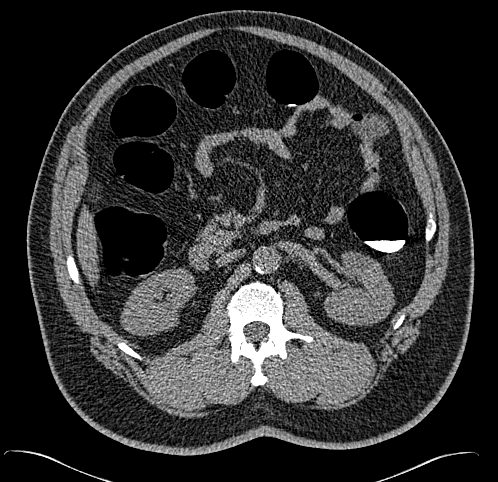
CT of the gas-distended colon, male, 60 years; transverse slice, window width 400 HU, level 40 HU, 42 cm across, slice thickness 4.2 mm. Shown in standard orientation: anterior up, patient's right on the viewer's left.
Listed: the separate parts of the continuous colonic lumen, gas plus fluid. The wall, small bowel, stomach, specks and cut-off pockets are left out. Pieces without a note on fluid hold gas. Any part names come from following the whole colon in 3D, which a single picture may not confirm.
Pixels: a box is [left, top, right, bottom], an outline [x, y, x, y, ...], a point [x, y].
Patient supine: fluid settles along the posterior wall.
The slice lies about 9 cm above the top of the iliac crests. The open lumen of the colon shows in 6 places.
| Part | Side | Place | Width | Content |
| --- | --- | --- | --- | --- |
| ascending colon | on the patient's right | [97, 208, 165, 273] | 3.5 cm | gas |
| transverse colon | on the patient's right | [112, 86, 174, 134] | 3.8 cm | gas |
| transverse colon near the right colic (hepatic) flexure | on the patient's right | [115, 143, 172, 191] | 3.0 cm | gas |
| transverse colon | on the patient's right | [184, 51, 234, 106] | 3.7 cm | gas |
| transverse colon | on the patient's left | [268, 53, 315, 105] | 3.1 cm | gas |
| descending colon | on the patient's left | [349, 195, 406, 251] | 3.8 cm | fluid fills about 20%, tagged bright, near 1200 HU, up to 12 mm deep, fluid at [365, 238, 403, 251] |
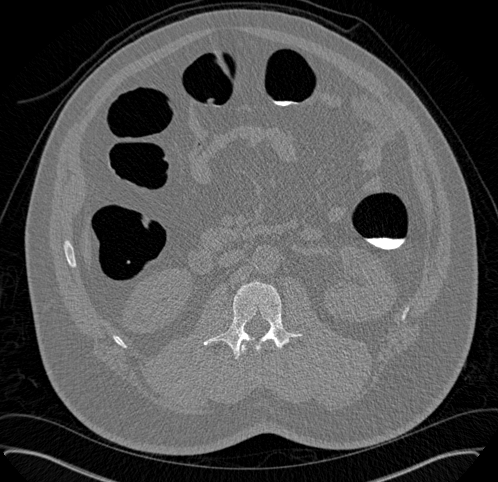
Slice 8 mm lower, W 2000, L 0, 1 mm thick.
7 separate pieces of colon lumen.
| Part | Side | Place | Width | Content |
| --- | --- | --- | --- | --- |
| ascending colon | on the patient's right | [92, 205, 165, 279] | 4.3 cm | gas |
| transverse colon | on the patient's right | [108, 88, 172, 136] | 3.9 cm | gas |
| transverse colon near the right colic (hepatic) flexure | on the patient's right | [110, 143, 167, 188] | 3.4 cm | gas |
| transverse colon | on the patient's right | [183, 53, 231, 104] | 3.2 cm | gas |
| transverse colon | near the midline | [224, 54, 234, 75] | 0.6 cm | gas |
| transverse colon | on the patient's left | [265, 49, 315, 105] | 4.0 cm | fluid fills about 5%, tagged bright, near 1390 HU, up to 5 mm deep, fluid at [274, 100, 296, 105] |
| descending colon | on the patient's left | [353, 193, 407, 249] | 4.2 cm | about 15% fluid, contrast-tagged, about 1660 HU, up to 12 mm deep, fluid at [366, 236, 403, 249] |
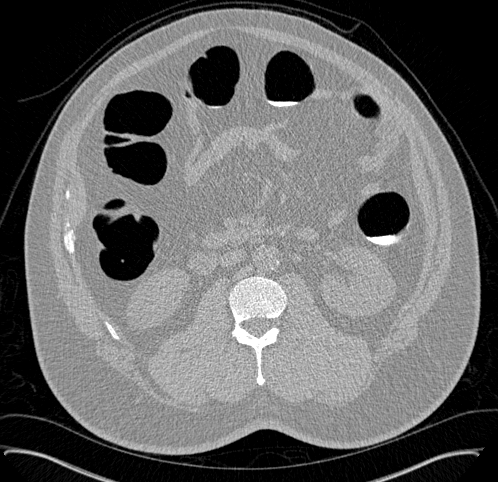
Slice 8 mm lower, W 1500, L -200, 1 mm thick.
The open lumen of the colon shows in 9 places.
| Part | Side | Place | Width | Content |
| --- | --- | --- | --- | --- |
| ascending colon | on the patient's right | [93, 215, 158, 279] | 3.8 cm | gas |
| transverse colon | on the patient's right | [104, 91, 171, 135] | 3.6 cm | gas |
| transverse colon | on the patient's right | [105, 136, 127, 144] | 0.7 cm | gas |
| transverse colon near the right colic (hepatic) flexure | on the patient's right | [105, 142, 166, 184] | 3.4 cm | gas |
| ascending colon | on the patient's right | [105, 200, 123, 208] | 0.7 cm | gas |
| transverse colon | on the patient's right | [189, 46, 238, 104] | 3.5 cm | gas |
| transverse colon | near the midline | [265, 51, 314, 105] | 3.8 cm | fluid fills about 5%, tagged (1400 HU), up to 5 mm deep, fluid at [270, 100, 296, 105] |
| sigmoid colon | on the patient's left | [354, 96, 378, 116] | 1.4 cm | gas |
| descending colon | on the patient's left | [358, 192, 408, 244] | 3.7 cm | fluid fills about 10%, tagged (1340 HU), up to 10 mm deep, fluid at [367, 233, 397, 244] |